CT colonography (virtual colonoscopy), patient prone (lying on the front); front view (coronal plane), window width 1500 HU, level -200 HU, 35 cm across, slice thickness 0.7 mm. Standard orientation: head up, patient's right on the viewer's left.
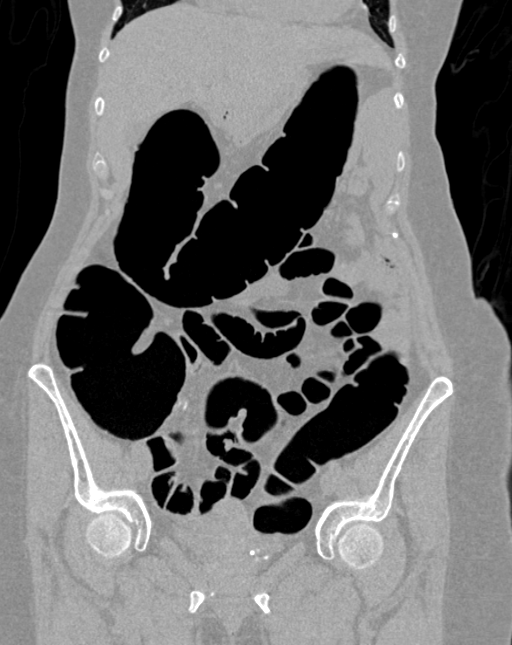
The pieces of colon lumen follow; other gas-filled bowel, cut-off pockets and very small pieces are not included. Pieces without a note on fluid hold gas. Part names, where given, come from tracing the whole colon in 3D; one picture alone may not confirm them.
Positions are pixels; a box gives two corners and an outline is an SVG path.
The open lumen of the colon shows in 6 places.
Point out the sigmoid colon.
Near the midline, outline M229 378H238L243 382L247 380L269 394L275 420L255 440H248L243 436V424L247 417L244 406L222 426L209 425L207 422L208 397L215 385Z, 2.2 cm wide; near the midline, x1=254 y1=499 x2=311 y2=533, 1.9 cm wide; near the midline, x1=266 y1=475 x2=290 y2=494, 1.0 cm wide; sigmoid colon near the descending colon, on the patient's left, outline M385 355L393 356L407 376L400 402L392 403L397 409L394 418L366 443L339 457L321 464L307 457L314 471L304 480L292 481L276 470L278 458L297 432L327 409L343 386L357 387L356 375Z, 3.8 cm wide.
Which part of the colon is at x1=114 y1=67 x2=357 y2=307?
Transverse colon, 4.8 cm wide.
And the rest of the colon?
Cecum, on the patient's right, outline M90 266L119 274L151 309L147 326L130 348L133 356L142 354L158 332L171 338L183 356L184 377L175 401L147 436H117L96 423L72 386L71 376L83 371L84 366L71 368L60 355L56 335L60 317L85 318L89 313L66 309L64 304L71 291L81 287L78 275Z, 5.5 cm wide.